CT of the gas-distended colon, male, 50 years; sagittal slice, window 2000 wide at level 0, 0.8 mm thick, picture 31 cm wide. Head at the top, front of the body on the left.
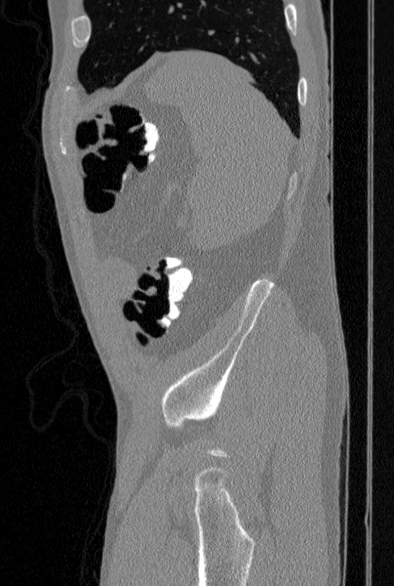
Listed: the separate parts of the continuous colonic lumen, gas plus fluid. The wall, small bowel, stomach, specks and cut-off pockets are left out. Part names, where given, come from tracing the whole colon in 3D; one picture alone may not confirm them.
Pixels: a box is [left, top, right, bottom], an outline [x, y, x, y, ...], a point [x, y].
The fluid lies against the posterior wall of the bowel, so the patient is supine.
The plane lies 12 cm left of the midline. Colon lumen: 3 pieces.
1. Colon: [76, 120, 97, 148]; 1.5 cm wide; no fluid.
2. Colon: outline [115, 106, 138, 112, 140, 117, 156, 127, 158, 139, 153, 150, 154, 159, 140, 169, 127, 160, 120, 175, 126, 176, 119, 182, 123, 183, 123, 189, 102, 189, 102, 192, 113, 195, 113, 204, 104, 211, 95, 212, 86, 202, 84, 178, 87, 174, 82, 161, 90, 153, 104, 161, 107, 157, 99, 149, 118, 144, 116, 138, 103, 136, 105, 125, 115, 126, 110, 110]; 3.0 cm wide; 10% of it is fluid, tagged (1010 HU), up to 15 mm deep, fluid at [140, 117, 158, 162].
3. Colon: outline [166, 258, 180, 259, 181, 264, 190, 271, 192, 279, 182, 298, 175, 302, 178, 316, 168, 327, 161, 328, 167, 331, 155, 337, 145, 331, 136, 320, 126, 317, 124, 305, 130, 301, 138, 313, 143, 312, 139, 304, 143, 306, 146, 301, 135, 298, 135, 292, 153, 297, 157, 295, 158, 289, 153, 284, 146, 289, 141, 288, 139, 281, 143, 275, 161, 281, 162, 273, 157, 269, 160, 262]; 2.5 cm wide; 45% of it is fluid, tagged bright, near 1070 HU, fluid at [158, 258, 192, 327].